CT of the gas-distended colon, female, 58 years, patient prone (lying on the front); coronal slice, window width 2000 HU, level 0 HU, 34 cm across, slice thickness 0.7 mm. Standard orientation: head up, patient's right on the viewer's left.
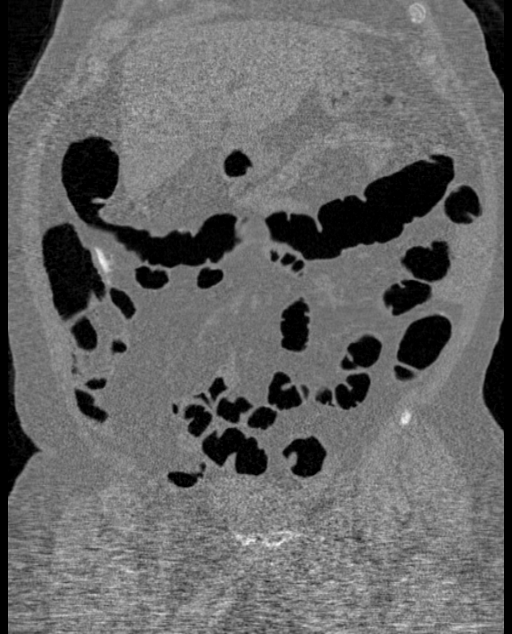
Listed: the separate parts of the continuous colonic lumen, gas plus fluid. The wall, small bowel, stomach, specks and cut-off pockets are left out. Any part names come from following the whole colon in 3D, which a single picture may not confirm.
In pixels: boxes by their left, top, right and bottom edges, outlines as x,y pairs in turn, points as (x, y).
The open lumen of the colon shows in 8 places.
Colonic loop, on the patient's right, at outline (64,224,70,225,82,248,89,252,92,267,103,284,102,294,97,296,91,288,87,292,85,306,67,317,65,313,60,314,55,306,43,252,43,240,48,230): 3.0 cm wide, filled with gas. Colonic loop, on the patient's right, at outline (93,137,108,141,107,148,117,156,117,177,111,193,89,201,103,205,95,215,102,222,144,230,150,238,163,239,174,232,188,233,194,238,207,219,229,215,235,218,231,248,224,250,216,261,208,256,201,263,180,262,170,267,143,260,138,250,127,248,116,231,83,220,69,198,62,169,70,145): 3.6 cm wide, gas only. Colonic loop, on the patient's right, at (l=96, t=249, r=110, b=268): 0.5 cm wide, filled with fluid, tagged bright, near 670 HU. Colonic loop, near the midline, at outline (229,428,238,430,246,440,252,438,256,442,256,448,263,451,266,462,262,472,257,474,237,472,236,451,230,452,221,464,213,460,204,451,203,442,210,435,214,433,215,437,219,439): 1.8 cm wide, no fluid. Colonic loop, on the patient's left, at outline (433,155,451,160,453,176,429,210,404,222,395,237,368,244,359,241,341,248,335,256,313,258,305,257,287,241,273,238,266,219,274,213,284,212,288,222,291,215,309,217,321,233,318,215,322,206,338,199,343,201,347,196,365,202,369,184,414,162,438,164): 3.3 cm wide, no fluid. Colonic loop, on the patient's left, at outline (311,438,317,440,325,453,320,468,313,474,302,475,294,473,292,469,297,464,298,452,292,450,286,456,283,452,293,441): 1.7 cm wide, filled with gas. Colonic loop, on the patient's left, at (l=395, t=366, r=411, b=377): 0.6 cm wide, no fluid. Colonic loop, on the patient's left, at (l=398, t=316, r=450, b=368): 2.5 cm wide, gas-filled, no fluid.